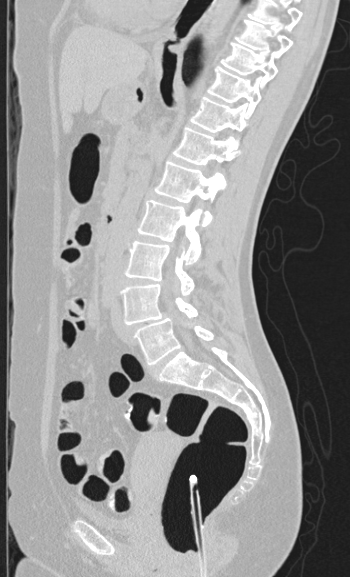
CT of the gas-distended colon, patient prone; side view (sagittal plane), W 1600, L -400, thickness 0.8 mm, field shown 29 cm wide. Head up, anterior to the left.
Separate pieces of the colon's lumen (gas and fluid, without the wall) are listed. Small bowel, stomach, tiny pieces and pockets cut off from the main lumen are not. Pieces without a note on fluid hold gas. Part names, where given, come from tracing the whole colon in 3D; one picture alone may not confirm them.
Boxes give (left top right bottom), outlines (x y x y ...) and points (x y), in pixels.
The plane lies in the midline. The open lumen of the colon shows in 4 places.
1. Colon: (70 133 99 202); 2.3 cm wide.
2. Colon: outline (135 393 144 394 159 401 158 412 156 412 153 407 149 408 146 416 146 423 149 427 144 430 140 430 135 427 131 419 131 412 134 406 133 403 129 401 129 399); 1.5 cm wide; gas, with bright residue at its wall.
3. Colon: outline (219 407 234 412 246 428 244 441 225 443 244 448 243 469 203 521 197 487 197 520 194 499 198 478 194 473 189 475 189 513 196 550 181 551 166 538 162 523 165 495 182 451 201 441 209 417); 3.9 cm wide; gas-filled; some tagged residue lies along the wall.
4. Colon: (167 393 207 435); 2.7 cm wide.